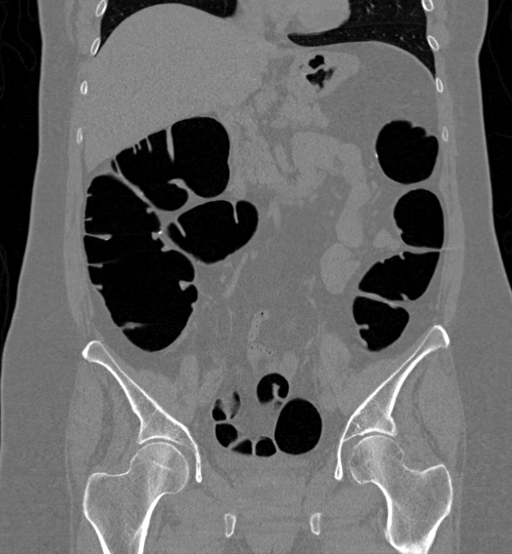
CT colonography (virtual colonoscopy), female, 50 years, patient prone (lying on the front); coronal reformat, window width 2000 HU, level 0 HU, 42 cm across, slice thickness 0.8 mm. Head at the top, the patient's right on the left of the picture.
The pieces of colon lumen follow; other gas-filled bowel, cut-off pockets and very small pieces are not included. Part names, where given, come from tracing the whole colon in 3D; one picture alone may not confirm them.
Boxes give (left top right bottom), outlines (x y x y ...) and points (x y), in pixels.
8 separate pieces of colon lumen.
Ascending colon near the cecum, on the patient's right, at outline (101 176 118 180 147 205 145 212 153 213 159 224 150 236 162 243 160 251 179 253 193 269 191 280 177 282 181 291 191 285 195 288 191 311 179 334 162 348 150 350 133 342 124 331 145 325 126 321 119 326 100 291 103 285 92 282 90 277 88 267 101 268 104 262 88 261 84 237 105 241 112 237 111 233 87 232 85 228 85 221 93 218 85 213 87 199 92 195 88 189 93 179): 6.2 cm wide, gas only. Transverse colon near the right colic (hepatic) flexure, on the patient's right, at outline (199 117 215 120 226 133 226 184 219 193 202 196 183 178 170 178 166 181 183 189 186 199 176 209 159 208 123 174 116 157 129 148 135 155 136 145 140 150 143 139 150 153 148 137 163 130 166 151 173 162 172 126): 4.5 cm wide, filled with gas. Transverse colon, on the patient's right, at (169 201 257 261): 4.2 cm wide, gas only. Sigmoid colon, on the patient's left, at (275 399 320 454): 3.6 cm wide, filled with gas. Sigmoid-descending junction, on the patient's left, at (353 297 408 349): 2.8 cm wide, filled with gas. Descending colon, on the patient's left, at (359 252 438 299): 3.1 cm wide, gas only. Descending colon, on the patient's left, at (376 121 437 182): 4.3 cm wide, gas-filled, no fluid. Descending colon, on the patient's left, at (394 189 442 248): 3.7 cm wide, filled with gas.